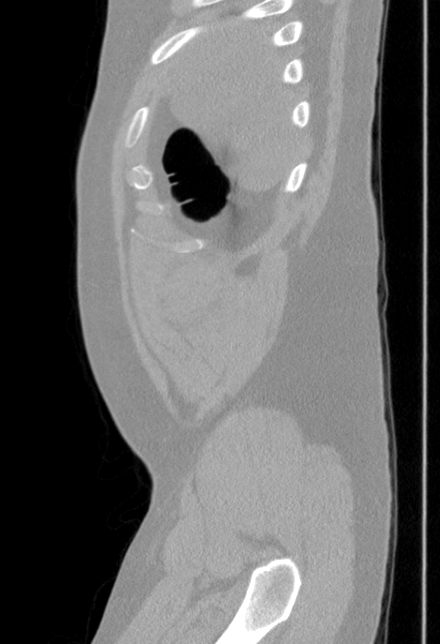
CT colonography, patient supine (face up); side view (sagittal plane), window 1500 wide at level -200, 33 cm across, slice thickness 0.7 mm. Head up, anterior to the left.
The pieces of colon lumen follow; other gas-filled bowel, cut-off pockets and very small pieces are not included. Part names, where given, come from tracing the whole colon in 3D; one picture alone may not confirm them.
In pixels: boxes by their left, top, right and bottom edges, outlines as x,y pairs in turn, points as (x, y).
The plane lies 14 cm right of the midline. The open lumen of the colon shows in one place.
Right colic (hepatic) flexure running into the ascending colon at outline (179,130,188,130,198,139,228,183,223,206,203,220,190,217,184,211,183,205,195,198,179,200,172,190,179,182,170,180,176,173,167,173,164,166,168,141): 3.0 cm wide, filled with gas.